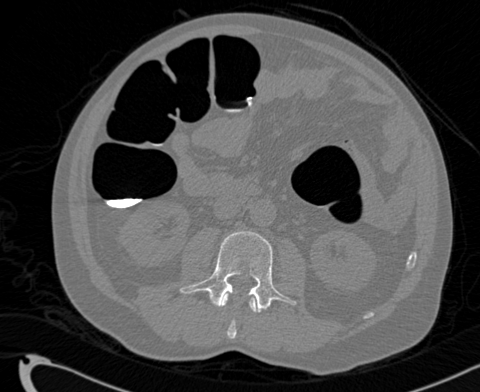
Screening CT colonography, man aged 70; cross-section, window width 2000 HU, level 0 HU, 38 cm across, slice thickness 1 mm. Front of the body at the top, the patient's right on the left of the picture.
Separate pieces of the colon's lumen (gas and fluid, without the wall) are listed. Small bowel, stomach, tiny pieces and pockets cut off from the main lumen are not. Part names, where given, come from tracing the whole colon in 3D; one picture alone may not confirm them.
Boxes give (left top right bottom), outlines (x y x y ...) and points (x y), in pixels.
The fluid lies against the posterior wall of the bowel, so the patient is supine (lying on the back).
The slice lies about 5 cm above the iliac crests. 4 separate pieces of colon lumen.
Colonic loop, on the patient's right, at (92 143 176 208): 4.6 cm wide, about 5% fluid, contrast-tagged, about 2630 HU, up to 9 mm deep, fluid at (107 197 143 208). Colonic loop, on the patient's right, at outline (200 38 208 41 205 89 209 105 204 114 194 121 182 120 177 106 175 114 166 114 174 126 161 142 111 137 107 122 116 109 119 93 135 70 146 62 158 61 161 70 176 84 177 77 166 61 167 55): 4.1 cm wide, gas only. Colonic loop, near the midline, at (213 36 259 112): 3.4 cm wide, a trace of fluid. Colonic loop, on the patient's left, at (291 146 361 222): 4.1 cm wide, filled with gas.
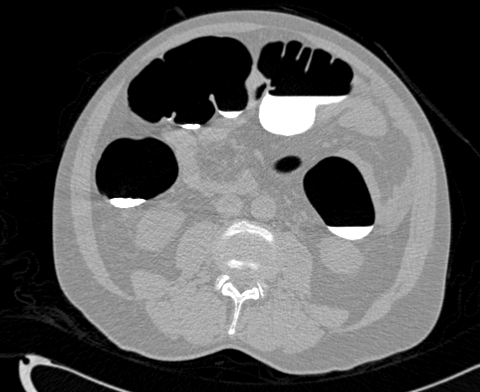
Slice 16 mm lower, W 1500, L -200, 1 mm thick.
6 separate pieces of colon lumen.
Colonic loop, on the patient's right, at (96 138 177 207): 5.0 cm wide, 5% of it is fluid, tagged bright, near 2360 HU, up to 9 mm deep, fluid at (110 197 144 207). Colonic loop, on the patient's right, at (128 36 251 123): 4.5 cm wide, a little fluid, tagged bright, near 1280 HU, up to 6 mm deep, fluid at (220 110 242 117). Colonic loop, on the patient's left, at outline (291 41 301 45 294 57 296 61 305 48 310 49 305 73 314 51 319 49 330 55 330 65 336 59 346 63 352 76 343 99 318 104 311 125 287 135 268 129 268 94 276 86 258 68 258 62 267 44 281 42 282 58): 3.7 cm wide, 35% of it is fluid, tagged (920 HU), up to 34 mm deep, fluid at (268 93 346 135). Colonic loop, near the midline, at (262 95 265 127): 0.3 cm wide, fluid for the most part. Colonic loop, on the patient's left, at (276 157 299 171): 1.0 cm wide, gas only. Colonic loop, on the patient's left, at (304 157 374 239): 4.4 cm wide, fluid fills about 10%, tagged bright, near 1030 HU, up to 12 mm deep, fluid at (328 225 371 239).
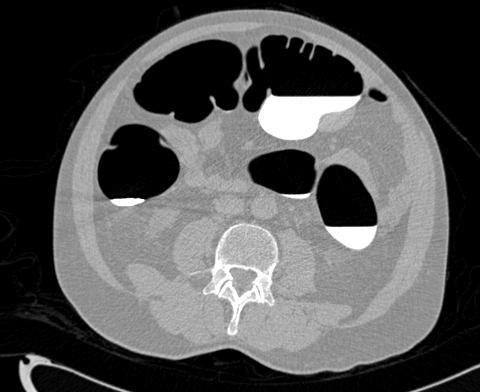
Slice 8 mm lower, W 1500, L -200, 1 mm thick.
6 separate pieces of colon lumen.
Colonic loop, on the patient's right, at (98 125 178 205): 4.8 cm wide, fluid fills about 5%, tagged bright, near 2480 HU, up to 7 mm deep, fluid at (112 197 143 205). Colonic loop, on the patient's right, at (134 40 241 122): 4.7 cm wide, no fluid. Colonic loop, on the patient's left, at outline (268 36 286 37 286 49 292 38 300 39 299 53 311 44 309 61 316 46 330 51 333 57 346 59 361 79 357 100 343 110 323 114 315 130 306 137 284 139 273 135 272 89 265 89 265 96 254 111 243 103 253 83 247 54 256 48 262 70 265 63 261 42): 4.8 cm wide, 35% of it is fluid, contrast-tagged, about 930 HU, up to 36 mm deep, fluid at (271 94 358 139). Colonic loop, on the patient's left, at (249 150 314 197): 3.5 cm wide, under 5% fluid, tagged bright, near 1020 HU, up to 4 mm deep, fluid at (296 193 307 197). Colonic loop, near the midline, at (260 98 267 131): 0.6 cm wide, fluid-filled, almost no gas, contrast-tagged, about 1020 HU. Colonic loop, on the patient's left, at (317 165 376 249): 4.1 cm wide, about 25% fluid, tagged bright, near 1020 HU, up to 20 mm deep, fluid at (326 224 375 249).